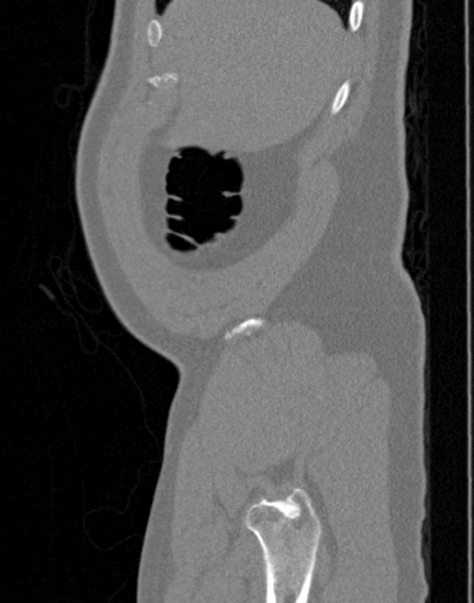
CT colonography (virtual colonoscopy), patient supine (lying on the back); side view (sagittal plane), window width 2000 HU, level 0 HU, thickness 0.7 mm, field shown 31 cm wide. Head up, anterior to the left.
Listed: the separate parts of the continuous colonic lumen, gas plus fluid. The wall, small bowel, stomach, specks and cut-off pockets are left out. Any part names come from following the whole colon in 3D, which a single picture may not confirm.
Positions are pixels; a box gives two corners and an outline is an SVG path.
The plane lies 12 cm right of the midline. The open lumen of the colon shows in 2 places.
1. Ascending colon: x1=166 y1=148 x2=241 y2=243; 3.3 cm wide; gas-filled, no fluid.
2. Ascending colon: x1=167 y1=234 x2=194 y2=249; 0.8 cm wide; no fluid.